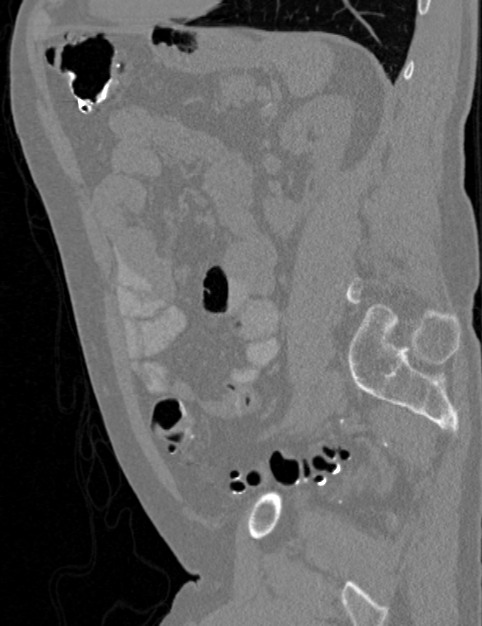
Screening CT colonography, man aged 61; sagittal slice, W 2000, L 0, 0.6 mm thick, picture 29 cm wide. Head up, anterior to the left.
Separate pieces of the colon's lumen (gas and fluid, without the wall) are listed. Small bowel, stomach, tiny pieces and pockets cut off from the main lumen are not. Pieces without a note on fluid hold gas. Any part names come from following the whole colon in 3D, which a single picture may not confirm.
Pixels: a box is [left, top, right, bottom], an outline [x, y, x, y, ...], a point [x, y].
The fluid lies against the back wall of the bowel, so the patient is supine.
The plane lies 5 cm left of the midline. 4 separate pieces of colon lumen.
1. Transverse colon near the left colic (splenic) flexure: [61, 35, 115, 101]; 2.3 cm wide; about 10% fluid, tagged (710 HU), up to 13 mm deep, fluid at [95, 79, 115, 101].
2. Sigmoid colon: outline [167, 400, 174, 400, 177, 403, 181, 401, 186, 411, 186, 415, 189, 418, 192, 418, 192, 420, 178, 419, 168, 428, 162, 427, 157, 420, 153, 420, 154, 411, 158, 403]; 1.4 cm wide; 20% of it is fluid, tagged bright, near 300 HU, fluid at [178, 401, 192, 420].
3. Sigmoid colon: [270, 451, 297, 483]; 1.3 cm wide.
4. Sigmoid colon: [313, 458, 334, 471]; 0.7 cm wide.